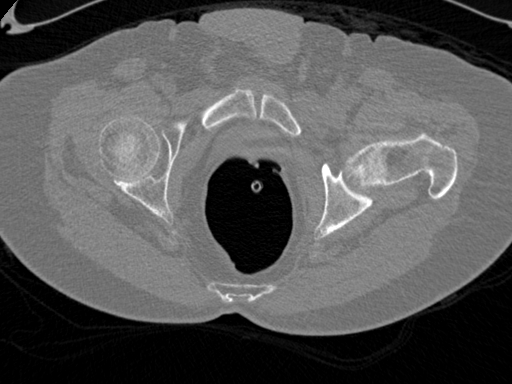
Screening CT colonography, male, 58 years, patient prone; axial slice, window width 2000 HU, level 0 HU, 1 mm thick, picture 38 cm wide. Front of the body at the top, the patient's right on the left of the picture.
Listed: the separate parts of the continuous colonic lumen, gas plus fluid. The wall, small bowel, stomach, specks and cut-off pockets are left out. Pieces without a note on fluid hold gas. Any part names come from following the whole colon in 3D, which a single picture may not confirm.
Positions are pixels; a box gives two corners and an outline is an SVG path.
The slice lies about 15 cm below the top of the iliac crests. The open lumen of the colon shows in one place.
1. Rectum, near the midline: x1=206 y1=159 x2=291 y2=273; 6.2 cm wide.